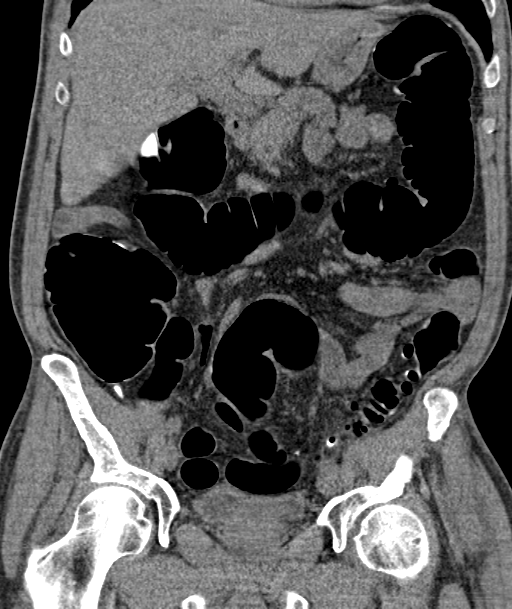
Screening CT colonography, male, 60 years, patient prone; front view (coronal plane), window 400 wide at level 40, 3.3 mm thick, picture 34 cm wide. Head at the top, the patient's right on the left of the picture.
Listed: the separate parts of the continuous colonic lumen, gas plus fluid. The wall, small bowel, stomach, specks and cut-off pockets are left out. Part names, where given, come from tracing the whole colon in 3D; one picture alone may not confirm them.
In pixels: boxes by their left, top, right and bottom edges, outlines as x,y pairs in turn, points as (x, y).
11 separate pieces of colon lumen.
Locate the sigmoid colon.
Near the midline, outline (262,301,286,305,309,320,315,330,315,342,310,357,300,365,278,359,272,345,259,351,259,356,272,368,272,388,267,397,256,396,262,405,260,411,248,414,217,385,215,358,222,340,244,311), 3.3 cm wide, no fluid; near the midline, (l=255, t=434, r=273, b=456), 1.0 cm wide, filled with gas; on the patient's left, (l=374, t=383, r=395, b=406), 0.6 cm wide, no fluid; on the patient's left, outline (436,314,448,314,456,320,455,338,448,348,438,352,439,356,434,365,424,370,415,339,418,334,423,333,433,345,435,344,436,340,432,329,432,320), 1.6 cm wide, gas only.
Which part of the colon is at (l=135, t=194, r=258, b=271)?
Transverse colon, 3.4 cm wide, filled with gas.
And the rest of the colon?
Cecum near the ascending colon, on the patient's right, (l=46, t=235, r=174, b=380), 5.8 cm wide, no fluid.
Transverse colon, on the patient's right, outline (196,111,207,114,197,117,198,123,216,123,221,128,224,166,219,180,205,192,180,186,154,186,144,174,143,161,161,166,162,155,170,159,174,146,170,126), 3.5 cm wide, filled with gas.
Transverse colon running into the hepatic flexure, on the patient's right, (l=142, t=135, r=157, b=155), 0.9 cm wide, fluid-filled, almost no gas, tagged bright, near 910 HU.
Transverse colon, near the midline, (l=252, t=196, r=272, b=234), 1.2 cm wide, no fluid.
Transverse colon, near the midline, (l=275, t=197, r=292, b=224), 1.0 cm wide, gas-filled, no fluid.
Splenic flexure running into the transverse colon, on the patient's left, outline (415,17,433,18,453,32,467,59,470,84,463,101,472,153,470,195,462,218,445,236,417,253,405,250,388,260,381,237,376,253,365,239,362,251,350,247,340,217,347,215,345,197,357,184,378,188,378,214,385,210,390,179,421,208,430,203,413,184,416,178,405,174,404,152,415,144,400,133,398,115,401,105,413,100,401,87,457,47,427,52,401,76,385,75,375,60,381,41), 4.0 cm wide, gas only.